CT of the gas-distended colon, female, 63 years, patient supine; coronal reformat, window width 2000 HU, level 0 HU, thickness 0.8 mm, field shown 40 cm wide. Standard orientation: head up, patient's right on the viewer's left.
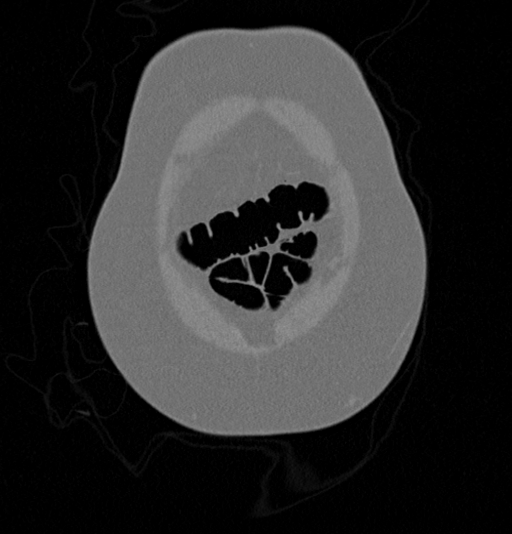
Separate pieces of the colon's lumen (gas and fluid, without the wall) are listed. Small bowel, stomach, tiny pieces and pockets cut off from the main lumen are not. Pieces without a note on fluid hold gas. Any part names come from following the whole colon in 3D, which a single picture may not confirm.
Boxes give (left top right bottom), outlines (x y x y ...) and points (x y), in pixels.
One piece of colon lumen.
Transverse colon, across the midline, at outline (303 182 312 183 325 193 327 206 319 218 314 219 311 211 305 219 299 209 297 227 282 228 277 221 278 233 273 242 264 236 265 245 255 242 255 248 249 245 247 252 217 257 203 269 182 254 182 234 192 245 191 229 195 225 203 223 211 238 210 221 218 214 231 212 238 217 238 208 247 201 263 199 268 203 269 194 276 187 291 186 296 190): 2.8 cm wide.